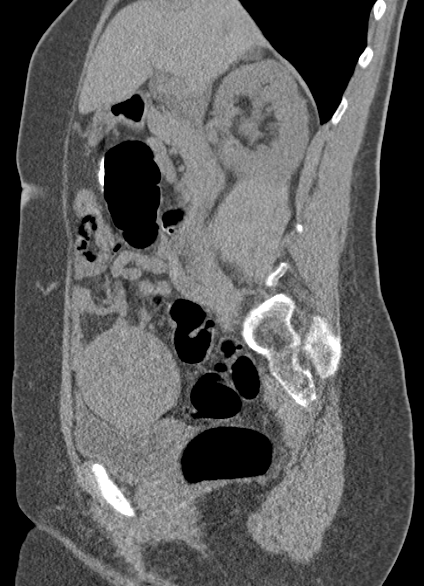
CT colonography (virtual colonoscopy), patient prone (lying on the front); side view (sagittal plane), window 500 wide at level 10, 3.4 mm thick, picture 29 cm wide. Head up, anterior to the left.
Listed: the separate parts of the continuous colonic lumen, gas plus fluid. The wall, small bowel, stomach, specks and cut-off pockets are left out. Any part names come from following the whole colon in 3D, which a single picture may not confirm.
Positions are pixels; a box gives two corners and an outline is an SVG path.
The plane lies 4 cm right of the midline. Colon lumen: 5 pieces.
| Part | Place | Width | Content |
| --- | --- | --- | --- |
| colonic loop | x1=99 y1=143 x2=159 y2=246 | 3.6 cm | a little fluid, contrast-tagged, about 660 HU, up to 5 mm deep, fluid at x1=99 y1=159 x2=105 y2=185 |
| colonic loop | outline M183 301L197 305L203 313L199 323L189 329L184 336L188 339H195L204 331L208 337V343L205 345L203 355L193 362L183 359L177 349L176 337L179 325L173 315V306Z | 1.7 cm | gas only |
| rectum | x1=184 y1=428 x2=268 y2=480 | 3.3 cm | no fluid |
| colonic loop | outline M211 374L212 377L205 380L207 382L229 389L238 399L239 408L233 414L226 417L201 414L199 409L194 405L192 394L195 388L206 375Z | 2.1 cm | no fluid |
| colonic loop | x1=234 y1=358 x2=257 y2=397 | 1.4 cm | gas only |